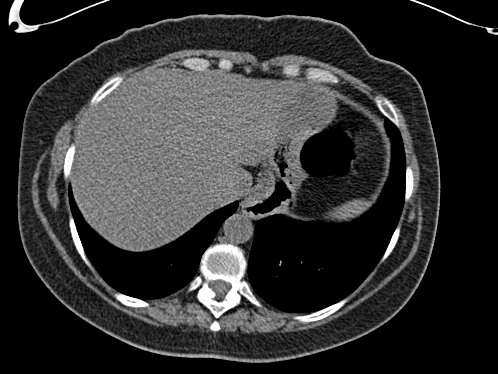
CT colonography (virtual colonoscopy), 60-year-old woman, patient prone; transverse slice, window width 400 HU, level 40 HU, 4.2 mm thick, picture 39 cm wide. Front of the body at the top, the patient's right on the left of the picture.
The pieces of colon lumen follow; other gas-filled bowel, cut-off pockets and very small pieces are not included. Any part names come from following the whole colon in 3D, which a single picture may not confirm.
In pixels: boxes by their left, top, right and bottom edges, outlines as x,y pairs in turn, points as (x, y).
Level: about 21 cm above the iliac crests. Colon lumen: one piece.
Splenic flexure, on the patient's left, at (l=302, t=134, r=347, b=173): 2.8 cm wide, no fluid.